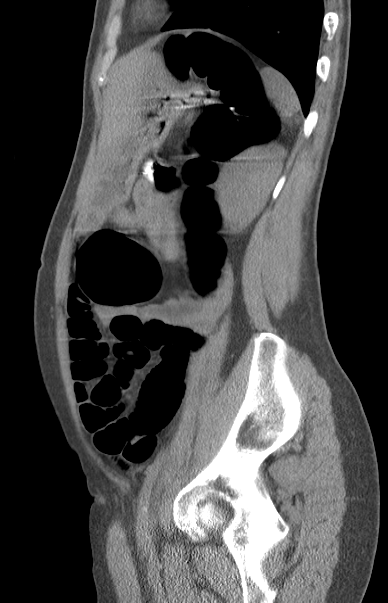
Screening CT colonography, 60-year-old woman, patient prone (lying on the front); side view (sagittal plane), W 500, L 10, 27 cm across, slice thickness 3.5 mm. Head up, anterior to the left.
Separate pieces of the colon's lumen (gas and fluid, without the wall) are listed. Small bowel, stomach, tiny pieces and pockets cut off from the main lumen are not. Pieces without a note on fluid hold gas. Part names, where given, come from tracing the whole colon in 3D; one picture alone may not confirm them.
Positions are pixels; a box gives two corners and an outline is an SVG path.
The plane lies 7 cm left of the midline. 6 separate pieces of colon lumen.
1. Colon: x1=74 y1=232 x2=159 y2=304; 4.8 cm wide.
2. Colon: outline M146 164H152L155 170H162L163 168L166 171L171 170L173 173L170 183L166 186L164 184L162 186L156 180H150L145 174L144 170Z; 1.0 cm wide; fluid fills about 40%, tagged bright, near 290 HU, up to 9 mm deep, fluid at x1=144 y1=164 x2=156 y2=181.
3. Colon: outline M196 33L245 57L262 100L244 107H265L276 123L268 137L223 158L205 153L194 127L212 111H229L238 130L252 126L244 118L254 115L237 110L249 99L231 104L222 93L227 85L211 87L208 73L199 75L188 63L185 75L173 70L168 42Z; 2.9 cm wide.
4. Colon: x1=184 y1=189 x2=216 y2=229; 2.2 cm wide.
5. Colon: x1=185 y1=160 x2=215 y2=182; 1.5 cm wide.
6. Colon: x1=190 y1=232 x2=222 y2=285; 2.1 cm wide.